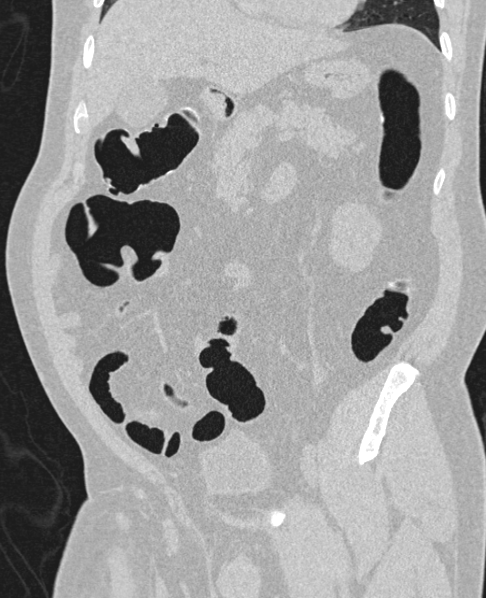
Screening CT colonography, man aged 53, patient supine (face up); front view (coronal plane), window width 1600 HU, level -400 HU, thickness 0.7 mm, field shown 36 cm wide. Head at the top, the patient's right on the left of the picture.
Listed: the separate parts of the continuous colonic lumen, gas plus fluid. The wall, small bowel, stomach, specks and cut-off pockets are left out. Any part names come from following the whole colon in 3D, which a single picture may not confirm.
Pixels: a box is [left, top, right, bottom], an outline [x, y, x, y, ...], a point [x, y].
The open lumen of the colon shows in 6 places.
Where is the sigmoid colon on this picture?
Sigmoid colon near the rectum, near the midline, outline [215, 339, 224, 340, 228, 344, 224, 347, 230, 354, 229, 360, 243, 367, 252, 376, 255, 386, 261, 390, 263, 409, 247, 420, 238, 420, 232, 415, 227, 403, 209, 392, 207, 375, 214, 368, 203, 366, 200, 354], 3.0 cm wide, filled with gas; on the patient's right, [220, 319, 235, 333], 0.9 cm wide, no fluid.
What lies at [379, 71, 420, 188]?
Descending colon running into the left colic (splenic) flexure, 2.8 cm wide, no fluid.
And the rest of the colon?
Cecum near the ascending colon, on the patient's right, [66, 195, 179, 285], 3.7 cm wide, filled with gas.
Transverse colon running into the right colic (hepatic) flexure, on the patient's right, outline [174, 114, 183, 118, 197, 134, 190, 151, 175, 168, 139, 183, 132, 192, 110, 192, 110, 188, 116, 187, 108, 176, 104, 176, 96, 158, 97, 141, 101, 144, 109, 132, 123, 130, 127, 136, 122, 133, 119, 139, 133, 156, 140, 157, 136, 139, 153, 128, 165, 128], 3.2 cm wide, no fluid.
Descending colon, on the patient's left, outline [385, 290, 406, 296, 404, 307, 406, 316, 397, 317, 397, 320, 402, 323, 395, 331, 388, 324, 379, 327, 383, 334, 389, 334, 391, 338, 373, 358, 363, 360, 353, 350, 352, 334, 368, 308, 376, 300, 385, 296], 2.3 cm wide, filled with gas.